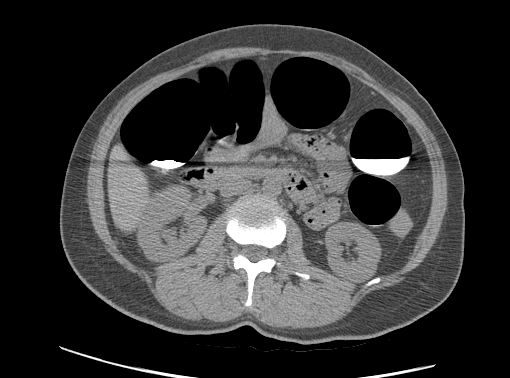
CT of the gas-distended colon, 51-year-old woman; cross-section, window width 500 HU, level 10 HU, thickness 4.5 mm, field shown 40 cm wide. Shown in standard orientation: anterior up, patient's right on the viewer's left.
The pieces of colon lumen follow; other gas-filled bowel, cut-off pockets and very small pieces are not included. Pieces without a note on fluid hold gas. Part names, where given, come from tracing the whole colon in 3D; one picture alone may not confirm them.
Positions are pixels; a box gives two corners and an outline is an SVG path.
Position: supine, as the fluid layers on the posterior side.
Height: about 7 cm above the top of the iliac crests. The open lumen of the colon shows in 4 places.
1. Colonic loop, on the patient's right: x1=122 y1=80 x2=207 y2=167; 5.4 cm wide; about 5% fluid, tagged bright, near 1920 HU, up to 8 mm deep, fluid at x1=151 y1=158 x2=182 y2=167.
2. Colonic loop, on the patient's left: x1=272 y1=58 x2=347 y2=127; 5.2 cm wide.
3. Colonic loop, on the patient's left: x1=349 y1=176 x2=399 y2=223; 3.4 cm wide.
4. Colonic loop, on the patient's left: x1=351 y1=110 x2=406 y2=174; 4.0 cm wide; 25% of it is fluid, tagged bright, near 1140 HU, up to 16 mm deep, fluid at x1=353 y1=155 x2=406 y2=174.